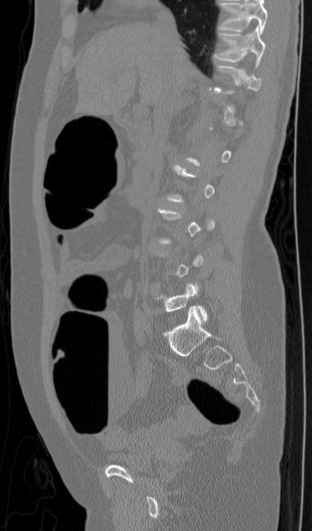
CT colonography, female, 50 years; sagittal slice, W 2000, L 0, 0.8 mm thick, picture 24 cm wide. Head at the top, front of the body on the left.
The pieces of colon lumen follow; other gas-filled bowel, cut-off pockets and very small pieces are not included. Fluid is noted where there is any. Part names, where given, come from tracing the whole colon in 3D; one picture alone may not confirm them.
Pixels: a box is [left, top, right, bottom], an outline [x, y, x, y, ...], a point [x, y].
Patient supine: fluid settles along the posterior wall.
The plane lies 2 cm right of the midline. 4 separate pieces of colon lumen.
Transverse colon running into the right colic (hepatic) flexure at [44, 117, 116, 228]: 5.2 cm wide. Cecum at [52, 311, 139, 433]: 6.0 cm wide, fluid fills about 25%, untagged (30 HU), up to 26 mm deep, fluid at [107, 327, 139, 422]. Stretch from the ascending colon to the cecum at [69, 275, 107, 310]: 2.8 cm wide. Rectosigmoid region at outline [193, 380, 205, 383, 217, 391, 225, 401, 236, 407, 238, 409, 236, 420, 223, 424, 212, 422, 192, 401, 188, 394, 188, 386]: 2.1 cm wide.